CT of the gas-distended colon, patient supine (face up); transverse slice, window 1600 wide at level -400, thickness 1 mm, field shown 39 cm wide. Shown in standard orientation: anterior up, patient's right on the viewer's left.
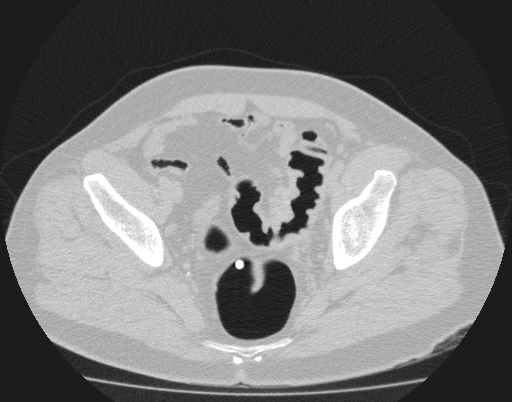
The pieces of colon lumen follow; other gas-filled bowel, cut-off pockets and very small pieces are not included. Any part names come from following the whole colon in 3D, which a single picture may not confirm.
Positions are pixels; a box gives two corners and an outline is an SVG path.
Height: about 12 cm below the iliac crests. The open lumen of the colon shows in 5 places.
| Part | Side | Place | Width | Content |
| --- | --- | --- | --- | --- |
| sigmoid colon near the rectum | on the patient's right | x1=206 y1=229 x2=225 y2=250 | 1.2 cm | gas only |
| rectum near the sigmoid colon | near the midline | x1=217 y1=260 x2=294 y2=338 | 3.3 cm | gas, with bright residue at its wall |
| sigmoid colon | near the midline | outline M242 182H248L250 186L254 187L259 193L258 200L253 203L251 210L260 220L261 231L267 235L269 229L271 230V236L267 244L253 242L250 238L251 233L248 230L240 231L235 224L232 209L241 197L238 188Z | 1.6 cm | gas-filled, no fluid |
| sigmoid colon | on the patient's left | outline M296 151L322 161L317 166V172L321 175V182L313 187L314 192L317 194V197L313 200L314 205L304 210L307 216L304 226L297 231H289L280 235L282 224L289 223L295 217L291 204L301 194V190L297 185L298 178H302L305 175L300 168L292 167L289 164L293 157L291 153Z | 1.3 cm | filled with gas |
| sigmoid colon | on the patient's left | x1=303 y1=132 x2=315 y2=139 | 0.6 cm | filled with gas |
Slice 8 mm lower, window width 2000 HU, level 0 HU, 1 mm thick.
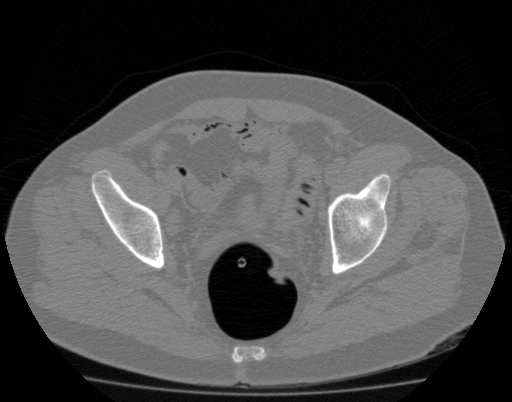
One piece of colon lumen.
| Part | Side | Place | Width | Content |
| --- | --- | --- | --- | --- |
| rectum near the sigmoid colon | near the midline | x1=209 y1=244 x2=296 y2=339 | 5.2 cm | gas only |
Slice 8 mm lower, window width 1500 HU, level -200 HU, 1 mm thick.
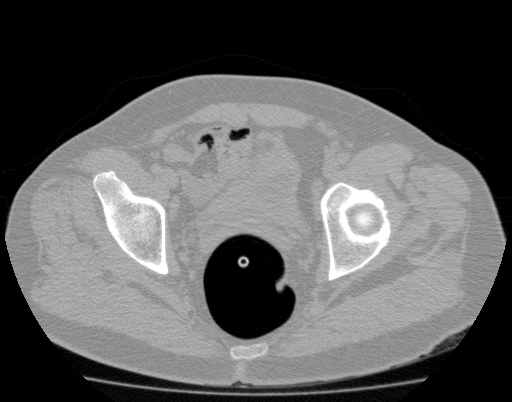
Colon lumen: one piece.
| Part | Side | Place | Width | Content |
| --- | --- | --- | --- | --- |
| rectum | near the midline | x1=204 y1=235 x2=294 y2=337 | 5.3 cm | filled with gas |